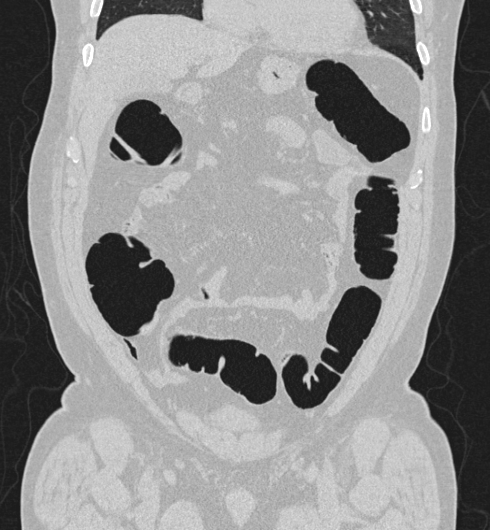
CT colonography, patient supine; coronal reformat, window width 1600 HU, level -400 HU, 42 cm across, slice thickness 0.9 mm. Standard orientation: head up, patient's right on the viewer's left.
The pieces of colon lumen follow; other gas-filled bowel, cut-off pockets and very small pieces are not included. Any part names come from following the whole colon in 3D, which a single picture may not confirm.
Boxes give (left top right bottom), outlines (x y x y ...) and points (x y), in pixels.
Colon lumen: 8 pieces.
Cecum, on the patient's right, at (86 233 173 336): 5.2 cm wide, no fluid. Right colic (hepatic) flexure, on the patient's right, at outline (113 137 128 153 128 159 123 160 110 148): 0.8 cm wide, gas-filled, no fluid. Right colic (hepatic) flexure, on the patient's right, at outline (138 100 152 102 159 107 158 113 167 117 181 139 180 146 175 146 159 164 149 164 116 132 116 124 123 109): 3.8 cm wide, gas-filled, no fluid. Sigmoid colon, near the midline, at outline (179 336 238 340 251 345 255 349 254 356 264 355 275 372 274 394 264 402 255 403 239 390 235 391 220 375 226 363 223 354 212 373 205 371 204 365 193 370 187 362 174 364 169 351 173 338): 3.5 cm wide, no fluid. Sigmoid colon, on the patient's left, at outline (295 355 300 355 306 363 307 369 301 380 309 391 311 390 311 377 316 382 319 381 315 373 319 364 339 377 323 400 312 407 298 407 286 390 282 376 283 368): 1.8 cm wide, gas only. Descending colon running into the splenic flexure, on the patient's left, at outline (321 61 346 65 378 103 404 124 408 144 380 161 370 161 355 143 342 136 334 121 318 110 315 99 319 94 307 84 308 70): 4.2 cm wide, gas only. Junction of the sigmoid and descending colon, on the patient's left, at outline (360 286 376 294 380 305 367 336 362 339 341 373 322 360 321 355 325 349 339 351 327 341 329 323 343 295 349 289): 3.4 cm wide, gas only. Descending colon, on the patient's left, at (354 177 398 278): 3.1 cm wide, gas-filled, no fluid.